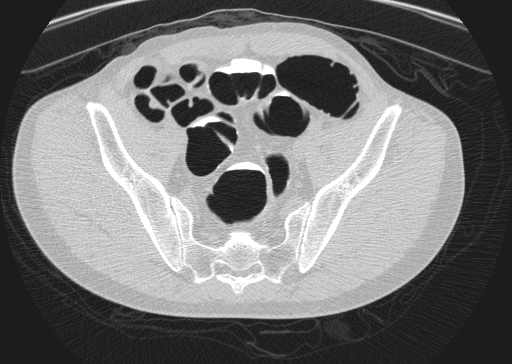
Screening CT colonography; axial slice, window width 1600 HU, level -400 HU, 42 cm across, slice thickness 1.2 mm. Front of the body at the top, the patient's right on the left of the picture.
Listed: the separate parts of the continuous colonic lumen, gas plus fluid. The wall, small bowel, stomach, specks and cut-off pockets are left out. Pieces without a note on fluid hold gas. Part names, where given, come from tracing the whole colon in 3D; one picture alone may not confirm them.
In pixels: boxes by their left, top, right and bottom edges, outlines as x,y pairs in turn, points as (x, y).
Patient prone: fluid settles along the anterior wall.
Height: about 9 cm below the iliac crests. The open lumen of the colon shows in 6 places.
| Part | Side | Place | Width | Content |
| --- | --- | --- | --- | --- |
| sigmoid colon | on the patient's right | (l=186, t=117, r=236, b=175) | 2.9 cm | 10% of it is fluid, contrast-tagged, about 940 HU, up to 9 mm deep, fluid at (l=194, t=117, r=218, b=127) |
| upper rectum or lowest sigmoid colon | near the midline | (l=207, t=162, r=265, b=222) | 4.1 cm | about 10% fluid, contrast-tagged, about 880 HU, up to 10 mm deep, fluid at (l=227, t=162, r=262, b=173) |
| sigmoid colon | near the midline | (l=209, t=59, r=275, b=104) | 2.7 cm | about 30% fluid, contrast-tagged, about 1120 HU, up to 15 mm deep, fluid at (l=216, t=59, r=273, b=76) |
| sigmoid colon | on the patient's left | outline (279,96,288,97,297,103,303,119,308,118,303,130,295,136,268,132,260,128,254,120,254,116,257,115,264,123,264,113,269,115,269,108,273,99) | 2.8 cm | gas, with bright residue at its wall |
| sigmoid colon | on the patient's left | (l=267, t=157, r=287, b=193) | 1.4 cm | gas |
| sigmoid colon | on the patient's left | (l=276, t=56, r=357, b=116) | 3.6 cm | gas |
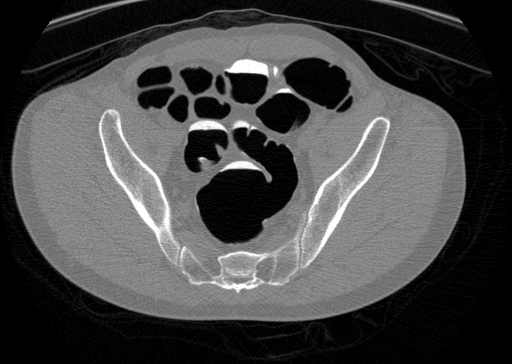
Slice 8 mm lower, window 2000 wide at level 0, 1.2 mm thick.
Colon lumen: 7 pieces.
| Part | Side | Place | Width | Content |
| --- | --- | --- | --- | --- |
| sigmoid colon | on the patient's right | outline (202,120,212,120,224,127,227,141,225,148,217,142,213,143,219,158,216,162,216,160,202,155,197,156,196,160,199,170,193,171,186,163,185,149,188,144,190,127) | 2.2 cm | about 20% fluid, tagged (920 HU), up to 10 mm deep, fluid at (l=189, t=120, r=225, b=131) |
| sigmoid colon near the rectum | across the midline | outline (237,121,256,127,265,136,264,147,272,141,277,147,287,148,297,181,289,199,260,222,261,228,254,236,226,242,216,237,204,222,197,202,199,191,222,168,236,161,256,166,267,183,273,178,238,145,232,127) | 5.3 cm | 5% of it is fluid, contrast-tagged, about 940 HU, up to 10 mm deep, fluid at (l=232, t=121, r=256, b=132) and (l=221, t=161, r=258, b=172) |
| sigmoid colon | near the midline | (l=216, t=76, r=223, b=92) | 0.6 cm | gas |
| sigmoid colon | near the midline | (l=225, t=59, r=269, b=103) | 2.9 cm | fluid fills about 35%, tagged bright, near 1110 HU, up to 15 mm deep, fluid at (l=226, t=59, r=269, b=77) |
| sigmoid colon | on the patient's left | (l=256, t=94, r=309, b=132) | 2.7 cm | gas, with bright residue at its wall |
| sigmoid colon | on the patient's left | (l=284, t=58, r=349, b=108) | 3.2 cm | gas |
| sigmoid colon | on the patient's left | (l=337, t=97, r=351, b=110) | 0.5 cm | gas |
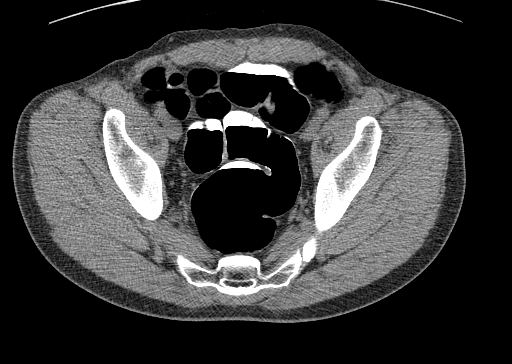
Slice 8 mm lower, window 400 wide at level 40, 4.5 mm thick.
3 separate pieces of colon lumen.
| Part | Side | Place | Width | Content |
| --- | --- | --- | --- | --- |
| sigmoid colon near the rectum | across the midline | (l=186, t=111, r=299, b=251) | 5.5 cm | 10% of it is fluid, tagged bright, near 900 HU, fluid at (l=189, t=111, r=264, b=132) and (l=222, t=162, r=257, b=170) |
| sigmoid colon | near the midline | outline (245,64,272,65,285,71,288,77,286,83,307,104,306,115,295,130,287,131,275,124,279,100,275,83,264,96,260,94,252,105,239,104,226,94,222,88,222,78,231,69) | 3.0 cm | fluid fills about 20%, tagged bright, near 1040 HU, up to 15 mm deep, fluid at (l=230, t=64, r=288, b=81) |
| sigmoid colon | on the patient's left | (l=297, t=69, r=338, b=99) | 1.7 cm | gas |